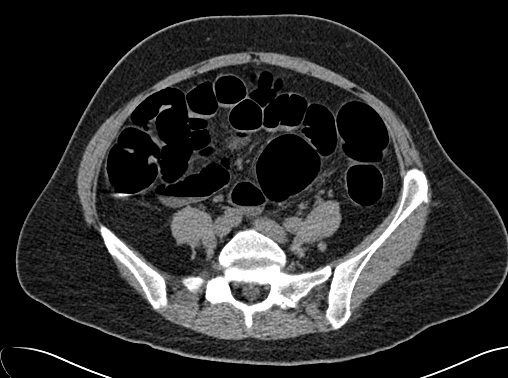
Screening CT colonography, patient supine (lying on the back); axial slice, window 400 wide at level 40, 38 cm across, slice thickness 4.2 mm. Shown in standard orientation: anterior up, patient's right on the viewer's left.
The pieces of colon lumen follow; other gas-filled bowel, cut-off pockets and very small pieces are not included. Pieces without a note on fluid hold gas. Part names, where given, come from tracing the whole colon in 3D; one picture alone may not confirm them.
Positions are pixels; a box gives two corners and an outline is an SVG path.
The slice lies about 3 cm below the top of the iliac crests. Colon lumen: 5 pieces.
| Part | Side | Place | Width |
| --- | --- | --- | --- |
| ascending colon near the cecum | on the patient's right | x1=108 y1=129 x2=156 y2=191 | 2.6 cm |
| sigmoid colon | on the patient's left | x1=257 y1=135 x2=317 y2=198 | 3.9 cm |
| transverse colon | near the midline | x1=260 y1=74 x2=270 y2=86 | 0.8 cm |
| sigmoid colon | on the patient's left | x1=338 y1=103 x2=386 y2=159 | 3.0 cm |
| junction of the sigmoid and descending colon | on the patient's left | x1=348 y1=166 x2=381 y2=203 | 2.4 cm |
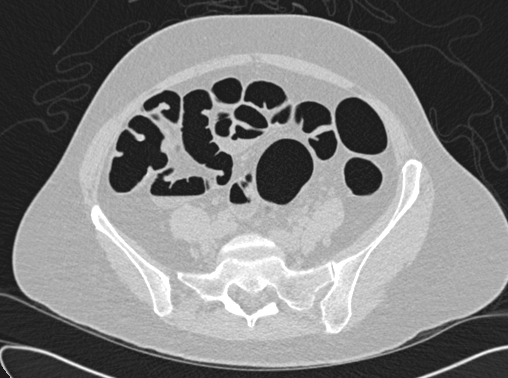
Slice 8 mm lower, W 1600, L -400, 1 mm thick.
The open lumen of the colon shows in 4 places.
| Part | Side | Place | Width |
| --- | --- | --- | --- |
| ascending colon near the cecum | on the patient's right | outline M136 116L147 118L161 133L163 137L159 151L165 154L167 160L162 167L156 169L149 164L145 173L129 190L117 191L111 185L110 172L113 159L124 154L116 148L120 135L126 130L138 142L146 138L143 133L129 126V122Z | 2.2 cm |
| sigmoid colon | near the midline | x1=256 y1=139 x2=312 y2=203 | 3.8 cm |
| sigmoid colon | on the patient's left | x1=336 y1=98 x2=386 y2=153 | 3.2 cm |
| junction of the sigmoid and descending colon | on the patient's left | x1=345 y1=158 x2=381 y2=194 | 2.4 cm |
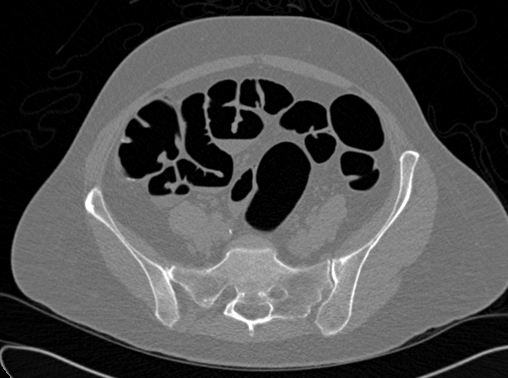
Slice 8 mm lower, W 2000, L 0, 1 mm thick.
Colon lumen: 4 pieces.
| Part | Side | Place | Width |
| --- | --- | --- | --- |
| ascending colon near the cecum | on the patient's right | x1=119 y1=101 x2=178 y2=177 | 2.6 cm |
| sigmoid colon | near the midline | outline M284 142L297 146L306 157L309 163L307 179L283 219L273 228L261 229L246 218L259 190L258 167L272 147Z | 3.7 cm |
| sigmoid colon | on the patient's left | x1=330 y1=95 x2=383 y2=150 | 3.2 cm |
| junction of the sigmoid and descending colon | on the patient's left | x1=341 y1=152 x2=378 y2=189 | 1.6 cm |